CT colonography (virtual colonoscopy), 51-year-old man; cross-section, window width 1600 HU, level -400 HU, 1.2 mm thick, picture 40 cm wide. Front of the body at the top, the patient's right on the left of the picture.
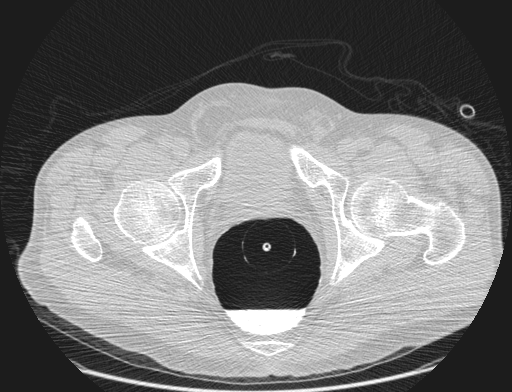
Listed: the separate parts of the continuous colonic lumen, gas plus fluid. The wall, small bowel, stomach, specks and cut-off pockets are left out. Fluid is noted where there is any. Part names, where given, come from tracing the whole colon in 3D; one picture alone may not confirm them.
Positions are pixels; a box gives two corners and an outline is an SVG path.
Patient supine (lying on the back): fluid settles along the back wall.
Height: about 16 cm below the top of the iliac crests. One piece of colon lumen.
Rectum near the sigmoid colon, across the midline, at x1=213 y1=218 x2=319 y2=335: 8.1 cm wide, about 15% fluid, tagged bright, near 860 HU, up to 23 mm deep, fluid at x1=225 y1=307 x2=305 y2=335.